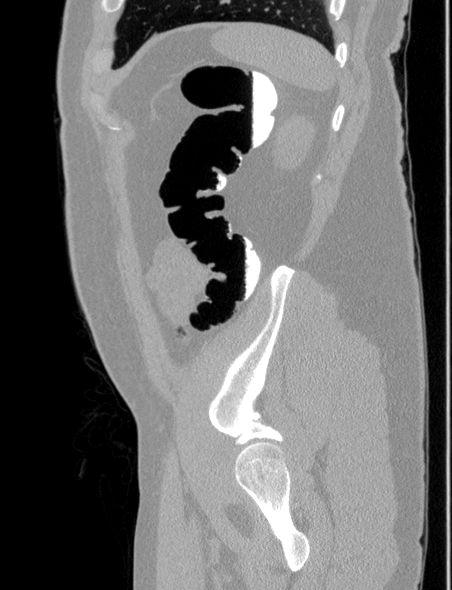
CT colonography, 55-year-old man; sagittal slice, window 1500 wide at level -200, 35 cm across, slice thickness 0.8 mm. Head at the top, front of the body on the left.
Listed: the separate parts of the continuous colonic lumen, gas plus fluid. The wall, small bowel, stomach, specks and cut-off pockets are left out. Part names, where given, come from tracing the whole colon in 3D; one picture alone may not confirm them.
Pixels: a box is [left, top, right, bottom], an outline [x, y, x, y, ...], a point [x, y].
Position: supine (face up), as the fluid layers on the posterior side.
The plane lies 11 cm left of the midline. The open lumen of the colon shows in one place.
Stretch from the sigmoid-descending junction to the left colic (splenic) flexure at outline [205, 66, 236, 68, 248, 82, 268, 78, 276, 104, 263, 142, 244, 153, 231, 145, 239, 161, 231, 172, 210, 167, 225, 177, 225, 185, 195, 192, 197, 199, 222, 197, 220, 209, 203, 215, 221, 216, 230, 226, 225, 236, 247, 238, 260, 262, 249, 301, 222, 322, 200, 329, 191, 315, 213, 302, 206, 293, 210, 281, 225, 283, 227, 275, 213, 270, 214, 262, 199, 260, 192, 249, 196, 240, 187, 243, 175, 234, 169, 215, 182, 206, 166, 206, 160, 189, 177, 145, 199, 116, 245, 108, 240, 103, 202, 107, 186, 97, 183, 79]: 3.6 cm wide, fluid fills about 15%, tagged bright, near 840 HU, up to 22 mm deep, fluid at [249, 78, 276, 147], [214, 175, 226, 190] and [234, 237, 260, 305].